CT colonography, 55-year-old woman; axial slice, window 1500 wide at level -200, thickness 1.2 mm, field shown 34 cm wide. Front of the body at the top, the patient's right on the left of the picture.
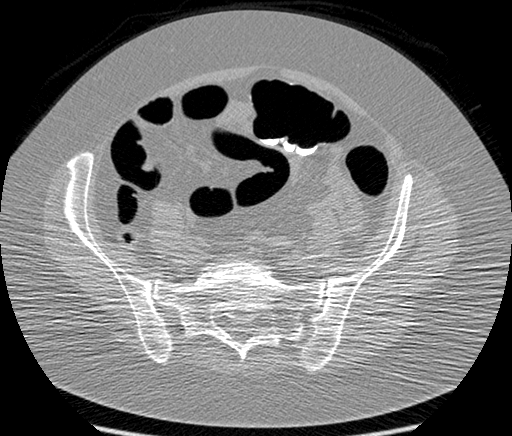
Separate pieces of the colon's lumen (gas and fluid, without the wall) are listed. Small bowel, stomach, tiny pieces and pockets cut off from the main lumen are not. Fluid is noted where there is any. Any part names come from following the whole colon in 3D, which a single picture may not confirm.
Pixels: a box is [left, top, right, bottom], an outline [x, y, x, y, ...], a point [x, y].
Position: supine, as the fluid layers on the posterior side.
The slice lies about 6 cm below the top of the iliac crests. 2 separate pieces of colon lumen.
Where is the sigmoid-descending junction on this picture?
On the patient's left, [346, 146, 387, 194], 2.4 cm wide.
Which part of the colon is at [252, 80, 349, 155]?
Transverse colon, 4.0 cm wide, about 10% fluid, contrast-tagged, about 1720 HU, fluid at [261, 136, 322, 155].